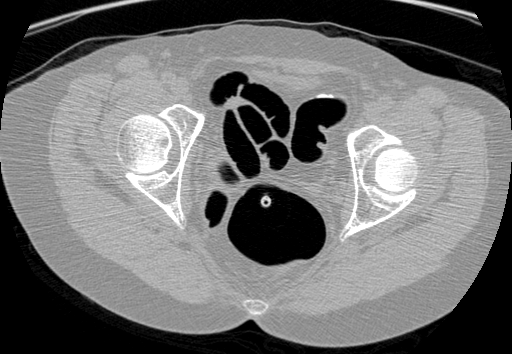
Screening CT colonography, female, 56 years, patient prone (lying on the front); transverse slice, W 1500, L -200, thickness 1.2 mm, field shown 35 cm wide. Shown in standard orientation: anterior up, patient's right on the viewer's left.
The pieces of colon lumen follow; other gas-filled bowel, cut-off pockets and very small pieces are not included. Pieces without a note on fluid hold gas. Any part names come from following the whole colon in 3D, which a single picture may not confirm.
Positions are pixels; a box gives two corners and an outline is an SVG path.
Level: about 13 cm below the iliac crests. Colon lumen: 2 pieces.
| Part | Side | Place | Width | Content |
| --- | --- | --- | --- | --- |
| rectum | near the midline | x1=228 y1=185 x2=324 y2=264 | 5.1 cm | gas |
| sigmoid colon | on the patient's left | outline M314 99L338 100L344 104V113L339 120L327 127L320 123L317 125V130L325 140L324 142L317 140L315 143L320 154L312 161H302L294 155L292 149L297 111L304 103Z | 1.8 cm | gas-filled; some tagged residue lies along the wall |